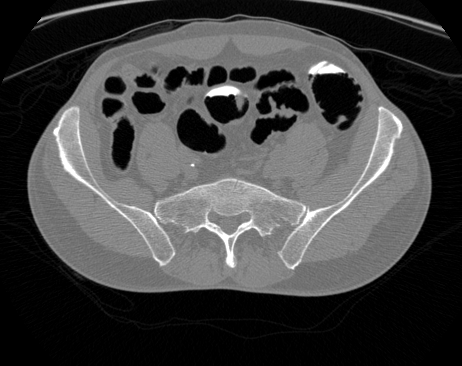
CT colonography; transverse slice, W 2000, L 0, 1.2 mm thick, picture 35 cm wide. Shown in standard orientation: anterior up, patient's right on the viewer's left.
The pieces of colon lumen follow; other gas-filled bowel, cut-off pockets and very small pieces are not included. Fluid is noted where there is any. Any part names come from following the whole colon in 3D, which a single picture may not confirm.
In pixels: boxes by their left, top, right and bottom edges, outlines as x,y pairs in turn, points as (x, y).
Position: prone (face down), as the fluid layers on the anterior side.
Height: about 4 cm below the iliac crests. The open lumen of the colon shows in 3 places.
1. Colonic loop, on the patient's right: outline (186,110,193,110,209,127,212,125,216,127,217,134,224,137,224,143,221,148,212,152,208,152,205,149,197,150,186,145,181,140,177,125,180,116); 2.2 cm wide.
2. Colonic loop, near the midline: outline (221,86,233,86,236,88,236,94,233,95,233,99,238,112,241,112,244,105,246,103,247,104,246,110,242,115,229,119,226,122,221,122,215,119,211,115,205,103,207,93,212,89); 2.1 cm wide; 25% of it is fluid, contrast-tagged, about 1220 HU, up to 9 mm deep, fluid at (l=207, t=86, r=236, b=97).
3. Colonic loop, on the patient's left: outline (320,62,332,64,344,70,346,77,352,79,351,82,355,86,359,86,356,94,361,97,361,100,358,100,354,106,358,108,358,111,346,128,339,127,349,119,345,114,338,114,336,120,331,123,322,113,325,110,320,106,321,101,316,100,313,83,317,75,311,73,310,76,309,70); 2.9 cm wide; fluid fills about 15%, tagged bright, near 1180 HU, up to 11 mm deep, fluid at (l=309, t=62, r=345, b=75).